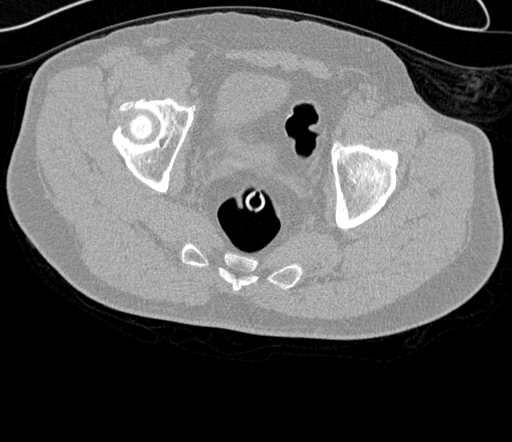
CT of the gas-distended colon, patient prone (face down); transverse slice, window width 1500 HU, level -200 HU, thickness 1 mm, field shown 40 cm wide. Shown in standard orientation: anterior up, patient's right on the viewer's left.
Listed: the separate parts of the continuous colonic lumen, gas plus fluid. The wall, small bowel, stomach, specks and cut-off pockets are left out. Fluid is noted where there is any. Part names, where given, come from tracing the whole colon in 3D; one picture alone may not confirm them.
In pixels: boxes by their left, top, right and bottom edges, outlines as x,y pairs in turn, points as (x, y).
Level: about 11 cm below the top of the iliac crests. The open lumen of the colon shows in 3 places.
1. Upper rectum or lowest sigmoid colon, near the midline: outline (248,190,251,190,244,198,248,211,256,214,263,209,266,200,262,192,268,197,279,222,275,235,263,247,253,251,246,251,236,246,218,217,220,207,229,199,233,198,236,207,242,209,243,196); 3.0 cm wide.
2. Colonic loop, near the midline: (l=250, t=192, r=260, b=206); 0.7 cm wide; gas-filled; some tagged residue lies along the wall.
3. Sigmoid colon, on the patient's left: (l=286, t=104, r=317, b=155); 1.7 cm wide.